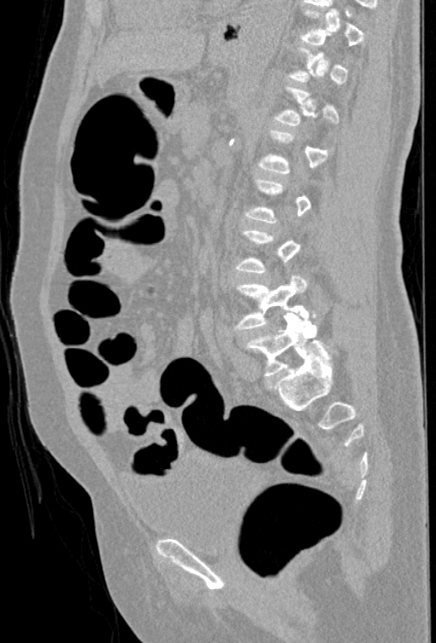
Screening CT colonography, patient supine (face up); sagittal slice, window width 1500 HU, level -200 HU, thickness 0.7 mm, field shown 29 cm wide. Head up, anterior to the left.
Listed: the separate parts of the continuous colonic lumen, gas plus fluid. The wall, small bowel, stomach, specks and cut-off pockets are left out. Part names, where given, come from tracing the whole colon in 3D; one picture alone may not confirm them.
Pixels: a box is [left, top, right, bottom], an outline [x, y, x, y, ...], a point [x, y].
The plane lies 2 cm left of the midline. Colon lumen: 6 pieces.
Transverse colon at [71, 95, 156, 219]: 4.2 cm wide, filled with gas. Sigmoid colon at outline [129, 407, 133, 407, 142, 417, 148, 416, 152, 411, 160, 411, 163, 416, 163, 421, 159, 422, 150, 420, 145, 425, 144, 432, 140, 434, 130, 433, 129, 427, 124, 420, 125, 413]: 1.2 cm wide, gas-filled, no fluid. Sigmoid colon at outline [168, 429, 173, 431, 177, 451, 176, 457, 169, 462, 169, 468, 164, 468, 162, 474, 137, 472, 133, 467, 135, 454, 153, 444, 161, 447, 166, 446, 168, 441, 162, 437, 162, 434, 163, 431]: 1.8 cm wide, no fluid. Sigmoid colon near the rectum at outline [181, 358, 197, 361, 208, 373, 222, 400, 224, 421, 234, 407, 252, 406, 281, 419, 291, 429, 292, 434, 274, 457, 264, 462, 253, 461, 245, 455, 244, 445, 235, 455, 222, 456, 194, 443, 182, 416, 198, 395, 190, 393, 180, 405, 171, 406, 161, 394, 164, 371, 172, 361]: 2.8 cm wide, filled with gas. Rectum at outline [282, 483, 295, 483, 327, 494, 338, 503, 344, 516, 333, 532, 300, 549, 276, 573, 261, 576, 240, 553, 241, 528, 255, 499]: 4.5 cm wide, gas-filled, no fluid. Upper rectum or lowest sigmoid colon at [282, 439, 320, 474]: 1.8 cm wide, no fluid.